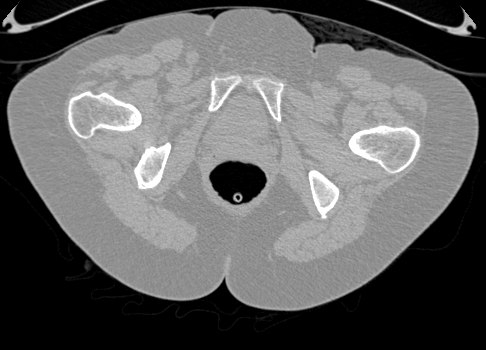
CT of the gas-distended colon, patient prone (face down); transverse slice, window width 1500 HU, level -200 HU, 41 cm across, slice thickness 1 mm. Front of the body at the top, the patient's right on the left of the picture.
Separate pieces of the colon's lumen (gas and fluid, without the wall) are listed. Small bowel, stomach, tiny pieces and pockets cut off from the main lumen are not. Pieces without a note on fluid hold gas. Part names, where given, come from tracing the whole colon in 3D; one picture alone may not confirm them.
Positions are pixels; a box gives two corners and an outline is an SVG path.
Height: about 17 cm below the iliac crests. One piece of colon lumen.
1. Rectum, near the midline: x1=210 y1=161 x2=265 y2=203; 3.3 cm wide.